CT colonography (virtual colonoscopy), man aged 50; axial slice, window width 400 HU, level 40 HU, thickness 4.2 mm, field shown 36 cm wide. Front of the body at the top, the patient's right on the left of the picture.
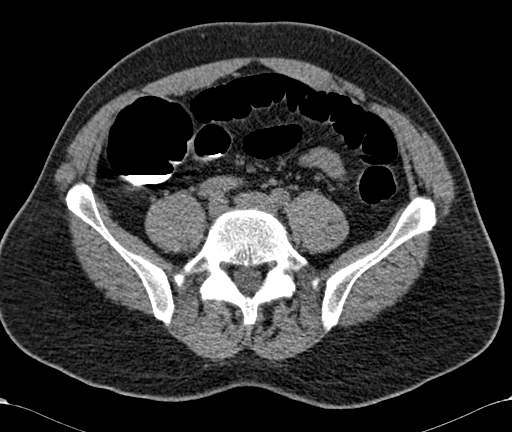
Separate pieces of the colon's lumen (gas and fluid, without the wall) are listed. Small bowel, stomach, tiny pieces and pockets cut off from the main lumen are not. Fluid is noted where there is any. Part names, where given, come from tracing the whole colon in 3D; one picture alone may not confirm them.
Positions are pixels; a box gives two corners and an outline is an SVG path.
Patient supine: fluid settles along the posterior wall.
Level: about 3 cm below the top of the iliac crests. 2 separate pieces of colon lumen.
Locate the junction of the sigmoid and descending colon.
On the patient's left, x1=361 y1=168 x2=394 y2=202, 2.1 cm wide.
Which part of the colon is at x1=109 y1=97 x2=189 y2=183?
Cecum, 4.3 cm wide, 5% of it is fluid, tagged (1340 HU), up to 8 mm deep, fluid at x1=124 y1=173 x2=169 y2=183.